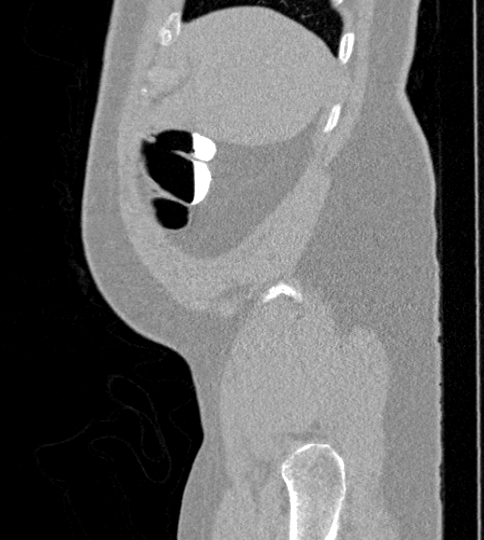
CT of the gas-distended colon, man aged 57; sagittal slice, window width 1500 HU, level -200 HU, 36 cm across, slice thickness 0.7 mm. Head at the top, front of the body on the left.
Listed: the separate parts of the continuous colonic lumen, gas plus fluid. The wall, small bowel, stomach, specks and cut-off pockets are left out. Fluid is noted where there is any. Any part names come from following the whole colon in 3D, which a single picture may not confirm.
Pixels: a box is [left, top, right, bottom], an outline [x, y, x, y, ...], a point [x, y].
Position: supine (face up), as the fluid layers on the back side.
The plane lies 12 cm right of the midline. 2 separate pieces of colon lumen.
| Part | Place | Width | Content |
| --- | --- | --- | --- |
| colon | outline [170, 130, 197, 134, 213, 143, 213, 152, 170, 150, 187, 161, 205, 161, 203, 163, 210, 174, 209, 187, 197, 203, 187, 202, 164, 189, 150, 175, 143, 152, 144, 143, 154, 143, 158, 135] | 3.0 cm | about 30% fluid, tagged bright, near 1000 HU, up to 16 mm deep, fluid at [190, 133, 214, 152] and [190, 160, 210, 203] |
| colon | [154, 199, 187, 229] | 1.9 cm | gas |